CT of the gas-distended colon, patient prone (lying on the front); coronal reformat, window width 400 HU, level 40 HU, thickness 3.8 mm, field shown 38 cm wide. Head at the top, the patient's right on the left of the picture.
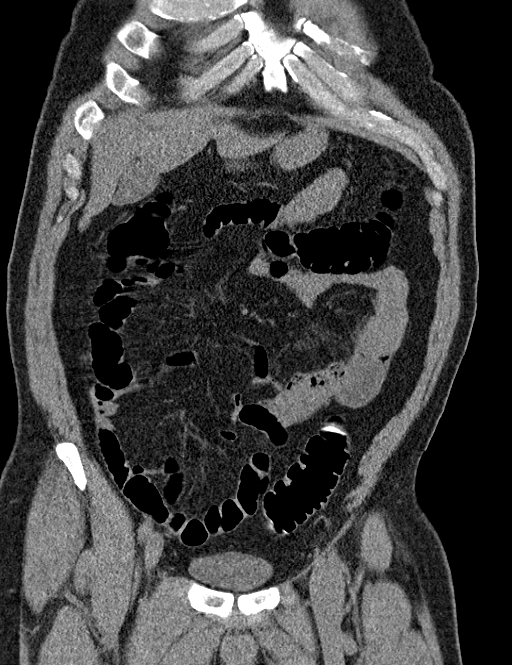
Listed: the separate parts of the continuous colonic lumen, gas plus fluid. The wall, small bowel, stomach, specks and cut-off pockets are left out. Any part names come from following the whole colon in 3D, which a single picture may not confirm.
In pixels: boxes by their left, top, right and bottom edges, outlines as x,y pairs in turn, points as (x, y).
7 separate pieces of colon lumen.
1. Transverse colon near the right colic (hepatic) flexure, on the patient's right: (l=110, t=216, r=167, b=254); 2.5 cm wide; filled with gas.
2. Right colic (hepatic) flexure, on the patient's right: (l=149, t=203, r=167, b=214); 0.6 cm wide; gas only.
3. Transverse colon, on the patient's right: (l=157, t=267, r=171, b=276); 0.7 cm wide; gas-filled, no fluid.
4. Sigmoid colon near the descending colon, on the patient's left: outline (331,434,342,438,339,445,345,458,339,472,335,469,330,471,336,479,332,486,327,487,328,494,323,496,325,500,318,501,318,508,312,504,310,513,303,511,305,517,301,521,292,518,293,528,286,530,277,526,269,516,265,497,268,494,278,495,275,488,278,482,287,489,291,486,293,479,288,473,292,466,296,464,303,472,308,467,301,456,311,454,307,446,312,438,316,436,322,443,329,444,334,441); 2.5 cm wide; gas, with bright residue at its wall.
5. Transverse colon, on the patient's left: (l=266, t=232, r=287, b=253); 1.4 cm wide; gas only.
6. Transverse colon, on the patient's left: (l=296, t=223, r=384, b=272); 2.5 cm wide; no fluid.
7. Transverse colon, on the patient's left: (l=372, t=222, r=388, b=236); 0.5 cm wide; gas only.